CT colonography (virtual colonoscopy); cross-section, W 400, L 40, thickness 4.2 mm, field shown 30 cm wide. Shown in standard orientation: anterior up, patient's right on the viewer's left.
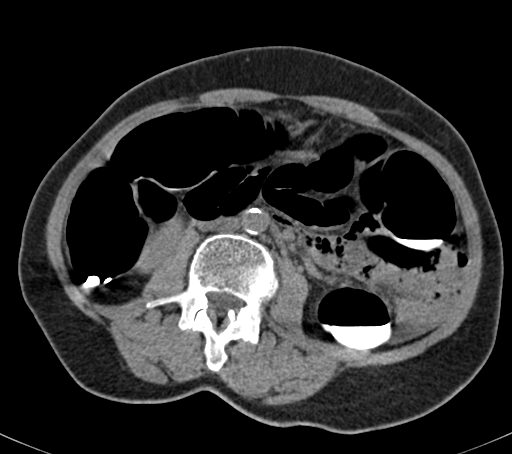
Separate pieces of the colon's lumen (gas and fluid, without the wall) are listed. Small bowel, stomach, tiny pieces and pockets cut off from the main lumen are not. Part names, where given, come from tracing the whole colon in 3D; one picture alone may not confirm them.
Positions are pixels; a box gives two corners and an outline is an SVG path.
The fluid lies against the back wall of the bowel, so the patient is supine (lying on the back).
Level: about 7 cm above the top of the iliac crests. The open lumen of the colon shows in 6 places.
1. Hepatic flexure running into the ascending colon, on the patient's right: x1=68 y1=172 x2=146 y2=286; 4.0 cm wide; a little fluid, contrast-tagged, about 1770 HU, up to 9 mm deep, fluid at x1=84 y1=272 x2=100 y2=286.
2. Transverse colon, near the midline: x1=113 y1=110 x2=264 y2=186; 4.1 cm wide; filled with gas.
3. Transverse colon, on the patient's right: x1=140 y1=182 x2=173 y2=214; 1.4 cm wide; gas-filled, no fluid.
4. Descending colon, on the patient's left: x1=321 y1=290 x2=388 y2=348; 3.2 cm wide; fluid fills about 40%, tagged bright, near 1070 HU, up to 16 mm deep, fluid at x1=324 y1=322 x2=388 y2=348.
5. Transverse colon, on the patient's left: x1=363 y1=140 x2=379 y2=154; 0.8 cm wide; filled with gas.
6. Transverse colon, on the patient's left: x1=364 y1=153 x2=453 y2=248; 3.7 cm wide; about 5% fluid, tagged bright, near 1010 HU, up to 7 mm deep, fluid at x1=400 y1=237 x2=441 y2=248.